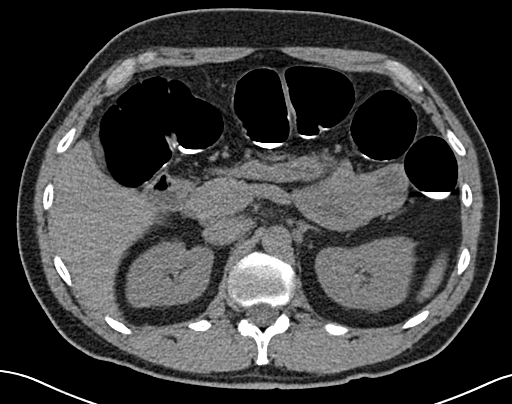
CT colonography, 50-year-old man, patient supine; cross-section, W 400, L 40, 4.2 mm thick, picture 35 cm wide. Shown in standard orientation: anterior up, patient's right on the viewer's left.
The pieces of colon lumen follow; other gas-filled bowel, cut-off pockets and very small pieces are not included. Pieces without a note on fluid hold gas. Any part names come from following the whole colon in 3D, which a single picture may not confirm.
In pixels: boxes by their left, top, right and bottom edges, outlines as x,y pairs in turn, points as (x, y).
Height: about 13 cm above the top of the iliac crests. Colon lumen: 5 pieces.
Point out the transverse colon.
Near the midline, (l=235, t=70, r=287, b=148), 3.3 cm wide, about 5% fluid, contrast-tagged, about 1600 HU, up to 6 mm deep, fluid at (l=254, t=140, r=279, b=148); on the patient's left, (l=286, t=68, r=352, b=134), 3.7 cm wide, gas-filled; some tagged residue lies along the wall; on the patient's left, (l=351, t=92, r=415, b=158), 4.0 cm wide.
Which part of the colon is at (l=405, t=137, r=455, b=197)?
Descending colon, 3.3 cm wide, 5% of it is fluid, tagged bright, near 950 HU, up to 6 mm deep, fluid at (l=423, t=190, r=449, b=197).
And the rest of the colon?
Right colic (hepatic) flexure running into the ascending colon, on the patient's right, outline (154,78,164,81,167,96,173,93,171,83,178,82,193,99,208,104,217,112,221,130,200,151,187,153,179,149,176,131,167,127,161,135,169,157,148,178,132,185,113,173,102,125,111,108,123,111,118,100,125,93), 4.0 cm wide, a little fluid, contrast-tagged, about 750 HU, up to 7 mm deep, fluid at (l=179, t=144, r=200, b=153).